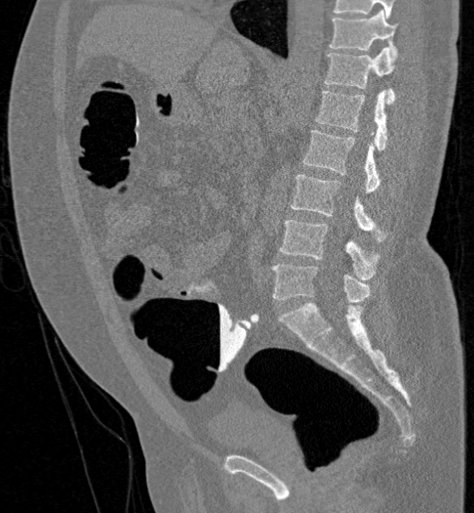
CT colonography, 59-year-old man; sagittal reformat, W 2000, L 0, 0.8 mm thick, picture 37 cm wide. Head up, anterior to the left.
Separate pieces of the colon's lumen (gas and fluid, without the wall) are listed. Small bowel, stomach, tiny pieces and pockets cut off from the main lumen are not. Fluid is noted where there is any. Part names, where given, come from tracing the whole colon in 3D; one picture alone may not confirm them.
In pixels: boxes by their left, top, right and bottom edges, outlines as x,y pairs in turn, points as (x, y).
Position: supine, as the fluid layers on the back side.
The plane lies in the midline. Colon lumen: 5 pieces.
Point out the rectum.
Outline (270,348,302,354,351,385,377,414,373,433,347,442,337,457,311,470,294,428,298,416,270,407,246,376,250,359), 5.3 cm wide.
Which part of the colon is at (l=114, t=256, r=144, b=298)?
Sigmoid colon, 2.2 cm wide.
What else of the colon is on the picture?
Transverse colon, (l=79, t=91, r=139, b=187), 3.7 cm wide, under 5% fluid, tagged bright, near 350 HU, up to 5 mm deep, fluid at (l=134, t=116, r=139, b=135).
Transverse colon, (l=103, t=82, r=122, b=88), 0.4 cm wide.
Cecum near the ascending colon, outline (165,298,219,303,234,324,250,325,245,329,242,346,223,369,205,367,219,373,210,388,195,399,184,399,176,393,171,383,173,360,151,347,147,336,140,338,135,333,133,314,148,301), 5.3 cm wide, 15% of it is fluid, contrast-tagged, about 880 HU, up to 27 mm deep, fluid at (l=217, t=303, r=250, b=369).